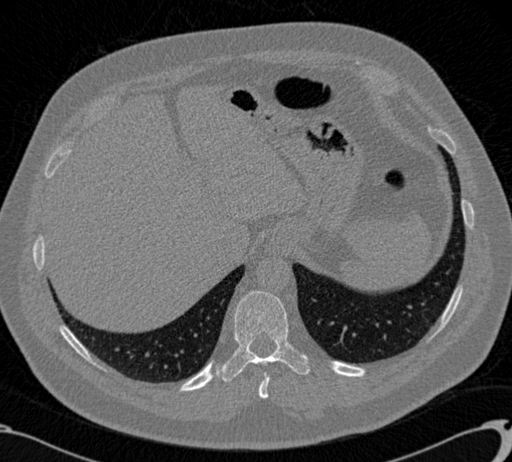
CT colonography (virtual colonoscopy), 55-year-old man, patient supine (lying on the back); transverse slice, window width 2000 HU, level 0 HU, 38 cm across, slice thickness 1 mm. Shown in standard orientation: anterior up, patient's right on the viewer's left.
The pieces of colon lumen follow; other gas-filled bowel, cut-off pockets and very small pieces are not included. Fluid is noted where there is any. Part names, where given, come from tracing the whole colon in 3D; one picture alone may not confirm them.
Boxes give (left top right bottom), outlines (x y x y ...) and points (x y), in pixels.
The slice lies about 22 cm above the top of the iliac crests. 2 separate pieces of colon lumen.
Transverse colon, on the patient's left, at (276 77 329 108): 2.2 cm wide. Left colic (splenic) flexure, on the patient's left, at (386 172 402 184): 0.8 cm wide.